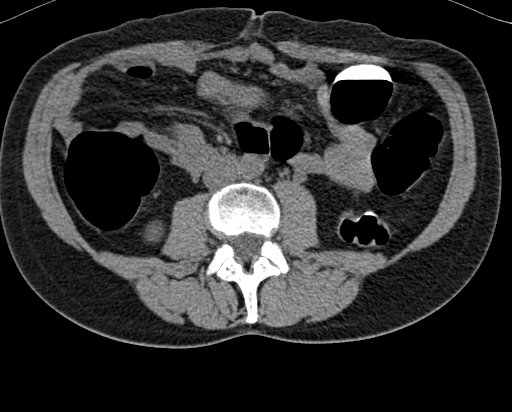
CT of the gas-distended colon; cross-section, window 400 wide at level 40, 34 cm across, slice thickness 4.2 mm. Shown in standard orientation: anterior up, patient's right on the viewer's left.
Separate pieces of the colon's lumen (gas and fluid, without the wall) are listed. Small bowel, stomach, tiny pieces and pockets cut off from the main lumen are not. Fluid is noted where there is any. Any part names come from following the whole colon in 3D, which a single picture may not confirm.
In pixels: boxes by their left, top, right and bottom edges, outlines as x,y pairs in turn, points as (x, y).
Position: prone, as the fluid layers on the anterior side.
The slice lies about 3 cm above the iliac crests. Colon lumen: 4 pieces.
1. Ascending colon near the cecum, on the patient's right: (l=66, t=133, r=157, b=227); 4.2 cm wide.
2. Transverse colon, on the patient's left: (l=332, t=65, r=390, b=117); 3.1 cm wide; 30% of it is fluid, tagged bright, near 880 HU, up to 13 mm deep, fluid at (l=337, t=65, r=389, b=83).
3. Descending colon, on the patient's left: outline (364,217,373,218,373,222,378,229,386,233,387,236,385,240,378,242,378,233,375,232,369,239,363,242,356,229,352,231,350,240,348,240,344,236,341,227,346,221,356,224); 1.3 cm wide.
4. Transverse colon, on the patient's left: outline (420,117,433,120,439,127,435,151,432,154,418,151,418,156,427,161,425,167,403,189,387,192,379,184,372,161,373,153,378,147,390,151,392,145,387,139,397,134,399,126); 2.6 cm wide.